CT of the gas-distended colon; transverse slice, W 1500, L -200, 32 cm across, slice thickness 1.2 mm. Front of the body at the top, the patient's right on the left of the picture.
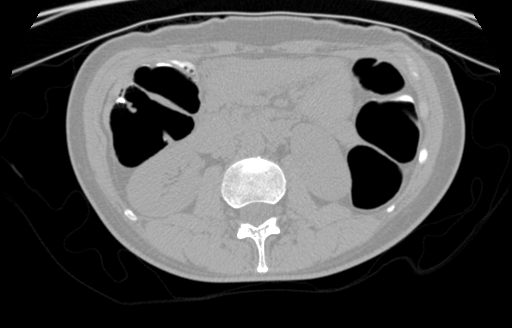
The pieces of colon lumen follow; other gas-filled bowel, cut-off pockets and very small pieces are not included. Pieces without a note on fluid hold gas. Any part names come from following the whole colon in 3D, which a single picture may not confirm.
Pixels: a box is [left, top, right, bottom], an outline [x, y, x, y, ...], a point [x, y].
The fluid lies against the anterior wall of the bowel, so the patient is prone (face down).
Level: about 8 cm above the iliac crests. 5 separate pieces of colon lumen.
1. Right colic (hepatic) flexure, on the patient's right: outline [134, 87, 150, 100, 190, 117, 193, 126, 178, 139, 163, 129, 161, 138, 166, 144, 137, 165, 128, 166, 119, 160, 114, 147, 111, 113, 119, 104, 125, 105, 133, 114, 137, 111, 133, 102, 125, 96, 127, 90]; 2.9 cm wide.
2. Right colic (hepatic) flexure, on the patient's right: outline [173, 61, 186, 62, 192, 66, 192, 69, 178, 68, 177, 71, 197, 89, 196, 96, 199, 103, 194, 112, 188, 111, 157, 92, 146, 89, 135, 81, 135, 72, 139, 64]; 2.0 cm wide; about 15% fluid, tagged bright, near 320 HU, up to 6 mm deep, fluid at [141, 61, 192, 70].
3. Descending colon, on the patient's left: [348, 146, 401, 208]; 2.9 cm wide.
4. Transverse colon, on the patient's left: [353, 59, 403, 93]; 1.8 cm wide.
5. Transverse colon, on the patient's left: [356, 95, 418, 162]; 2.8 cm wide; fluid fills about 5%, contrast-tagged, about 560 HU, up to 6 mm deep, fluid at [394, 95, 413, 103].